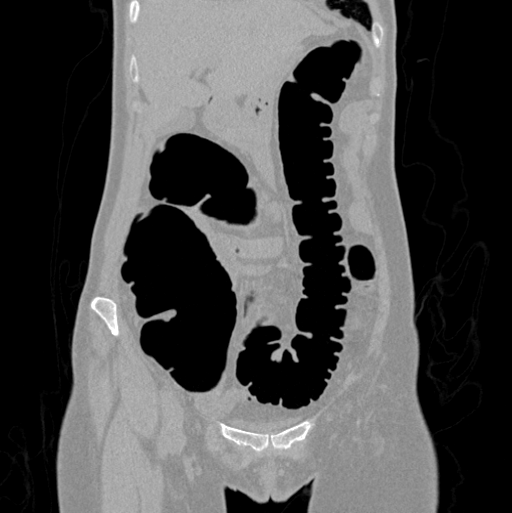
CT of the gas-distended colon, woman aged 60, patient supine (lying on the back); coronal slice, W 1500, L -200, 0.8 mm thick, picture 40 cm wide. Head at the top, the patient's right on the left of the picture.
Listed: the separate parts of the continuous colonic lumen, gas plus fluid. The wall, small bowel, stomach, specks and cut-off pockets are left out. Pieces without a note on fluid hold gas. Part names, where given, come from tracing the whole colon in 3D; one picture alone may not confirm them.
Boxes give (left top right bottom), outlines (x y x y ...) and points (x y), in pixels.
4 separate pieces of colon lumen.
| Part | Side | Place | Width |
| --- | --- | --- | --- |
| cecum near the ascending colon | on the patient's right | (121 205 236 391) | 6.5 cm |
| transverse colon running into the right colic (hepatic) flexure | on the patient's right | (149 133 255 223) | 4.8 cm |
| left colic (splenic) flexure running into the transverse colon | on the patient's left | outline (339 41 353 41 360 49 349 76 341 78 339 97 332 102 314 91 309 95 331 111 330 122 318 125 330 129 321 138 332 143 331 156 322 162 332 165 325 178 335 187 333 196 320 200 336 204 327 213 341 221 332 235 341 239 334 244 344 249 337 263 350 288 340 293 346 301 333 306 345 310 338 327 342 336 328 338 341 345 332 353 338 358 335 368 326 369 330 376 317 398 287 408 281 396 277 403 258 400 249 390 253 382 238 379 237 360 258 327 280 332 266 343 279 345 269 356 276 362 285 350 298 362 292 340 313 337 296 323 299 302 309 297 303 293 303 269 312 264 301 258 299 246 313 237 301 235 293 220 293 207 303 202 290 197 284 173 279 98 285 82 297 82 293 73 311 51) | 3.5 cm |
| junction of the sigmoid and descending colon | on the patient's left | (348 246 374 279) | 1.9 cm |